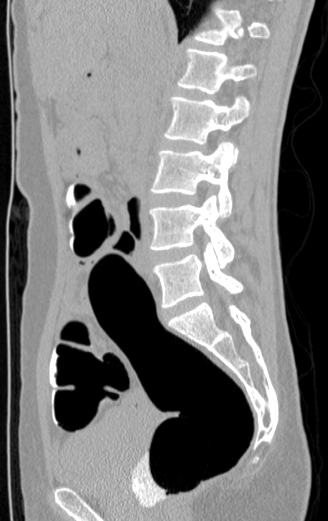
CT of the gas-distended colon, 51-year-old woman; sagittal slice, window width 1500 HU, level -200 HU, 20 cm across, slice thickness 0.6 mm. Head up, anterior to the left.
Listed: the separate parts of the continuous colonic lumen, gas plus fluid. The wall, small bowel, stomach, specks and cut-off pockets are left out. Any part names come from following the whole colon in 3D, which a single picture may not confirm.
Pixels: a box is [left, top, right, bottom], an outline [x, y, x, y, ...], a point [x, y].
Patient prone (lying on the front): fluid settles along the anterior wall.
The plane lies 1 cm right of the midline. 4 separate pieces of colon lumen.
1. Cecum: outline [59, 344, 91, 353, 101, 362, 106, 353, 110, 353, 121, 362, 128, 378, 128, 387, 122, 391, 104, 384, 102, 388, 106, 392, 118, 396, 101, 398, 88, 423, 74, 430, 65, 429, 59, 421, 55, 423, 52, 419, 52, 390, 76, 388, 72, 383, 54, 387, 50, 382, 52, 353]; 2.4 cm wide; about 10% fluid, contrast-tagged, about 730 HU, up to 7 mm deep, fluid at [49, 348, 59, 387] and [51, 390, 57, 402].
2. Cecum: [61, 321, 89, 345]; 1.2 cm wide; no fluid.
3. Transverse colon: outline [72, 184, 89, 189, 76, 201, 78, 211, 91, 202, 99, 200, 107, 222, 111, 218, 114, 225, 110, 235, 108, 229, 100, 245, 88, 255, 79, 255, 70, 246, 71, 234, 66, 195]; 2.4 cm wide; fluid fills about 20%, tagged bright, near 500 HU, fluid at [66, 184, 79, 243].
4. Rectum near the sigmoid colon: outline [108, 255, 120, 256, 127, 262, 149, 289, 162, 327, 197, 349, 228, 376, 241, 390, 251, 412, 251, 438, 235, 464, 222, 473, 200, 479, 186, 491, 167, 493, 169, 490, 154, 479, 150, 465, 155, 431, 162, 422, 175, 419, 181, 412, 161, 410, 154, 404, 129, 358, 99, 323, 91, 304, 91, 271]; 4.7 cm wide; gas, with bright residue at its wall.